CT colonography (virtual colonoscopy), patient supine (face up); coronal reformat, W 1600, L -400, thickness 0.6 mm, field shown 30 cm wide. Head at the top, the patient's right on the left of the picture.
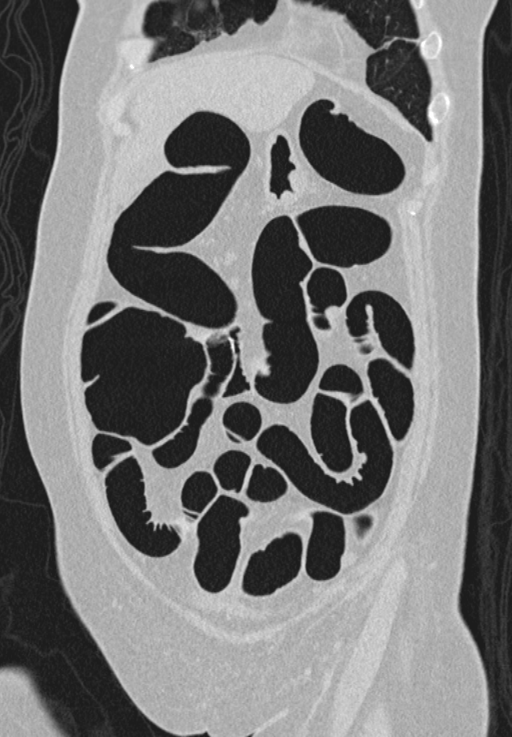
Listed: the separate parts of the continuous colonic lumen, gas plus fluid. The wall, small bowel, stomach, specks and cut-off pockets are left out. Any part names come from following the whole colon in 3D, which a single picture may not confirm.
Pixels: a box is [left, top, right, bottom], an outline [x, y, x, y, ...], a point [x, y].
Colon lumen: 9 pieces.
| Part | Side | Place | Width | Content |
| --- | --- | --- | --- | --- |
| cecum | on the patient's right | [82, 307, 205, 444] | 5.6 cm | gas-filled, no fluid |
| upper cecum or lowest ascending colon | on the patient's right | [88, 303, 114, 322] | 0.7 cm | gas-filled, no fluid |
| transverse colon running into the hepatic flexure | on the patient's right | outline [197, 112, 226, 117, 239, 128, 249, 146, 246, 164, 206, 226, 188, 241, 172, 246, 131, 246, 156, 254, 183, 252, 212, 270, 235, 302, 233, 317, 220, 327, 184, 320, 133, 294, 113, 275, 108, 262, 119, 217, 162, 173, 202, 175, 231, 168, 228, 164, 176, 167, 168, 160, 167, 139] | 4.0 cm | filled with gas |
| sigmoid colon | near the midline | [194, 495, 247, 591] | 2.4 cm | gas-filled, no fluid |
| sigmoid colon | near the midline | [243, 534, 301, 594] | 2.3 cm | filled with gas |
| transverse colon | near the midline | [252, 216, 317, 402] | 3.0 cm | no fluid |
| transverse colon | on the patient's left | [298, 206, 390, 267] | 3.5 cm | gas only |
| splenic flexure running into the transverse colon | on the patient's left | outline [320, 100, 332, 102, 328, 111, 331, 115, 345, 115, 350, 123, 381, 139, 397, 154, 403, 167, 397, 186, 378, 194, 359, 193, 329, 181, 312, 166, 301, 146, 300, 130, 304, 113] | 3.5 cm | no fluid |
| sigmoid colon | on the patient's left | [306, 512, 343, 579] | 2.0 cm | gas-filled, no fluid |